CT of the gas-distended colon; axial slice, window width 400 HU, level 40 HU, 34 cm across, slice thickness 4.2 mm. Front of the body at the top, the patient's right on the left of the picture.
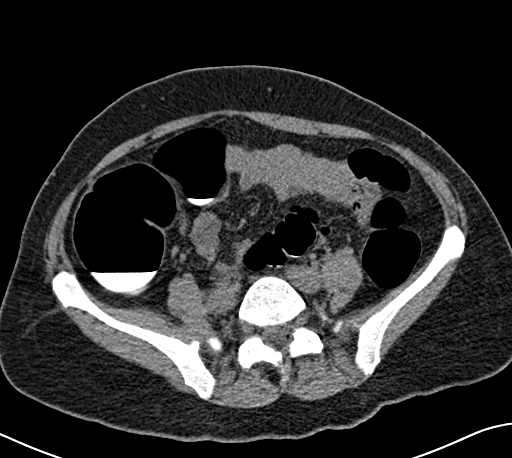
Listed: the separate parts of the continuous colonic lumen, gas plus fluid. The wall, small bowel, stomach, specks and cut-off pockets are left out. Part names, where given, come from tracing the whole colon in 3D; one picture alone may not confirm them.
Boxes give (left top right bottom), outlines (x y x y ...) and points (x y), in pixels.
Patient supine (lying on the back): fluid settles along the posterior wall.
Height: about 3 cm below the top of the iliac crests. 5 separate pieces of colon lumen.
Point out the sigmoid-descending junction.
On the patient's left, (363 232 418 284), 3.2 cm wide, gas only; on the patient's left, (373 202 401 225), 1.6 cm wide, gas only.
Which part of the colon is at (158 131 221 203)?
Transverse colon, 3.1 cm wide, a little fluid, tagged (940 HU), up to 5 mm deep, fluid at (189 197 210 203).
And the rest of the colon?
Ascending colon near the cecum, on the patient's right, (75 165 173 291), 4.8 cm wide, about 10% fluid, tagged (600 HU), up to 15 mm deep, fluid at (92 269 155 291).
Sigmoid colon, near the midline, outline (302 213 314 234 302 252 290 253 279 243 278 248 283 259 278 263 270 263 264 259 261 264 253 264 249 261 249 256 254 249 268 237 274 237 278 226 287 221 288 215 296 217), 2.1 cm wide, gas-filled, no fluid.
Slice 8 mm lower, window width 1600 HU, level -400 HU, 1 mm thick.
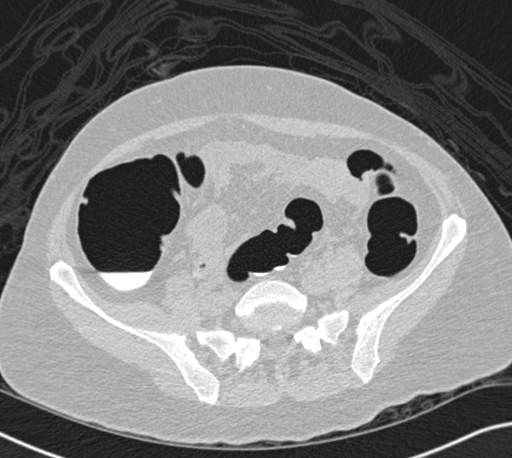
5 separate pieces of colon lumen.
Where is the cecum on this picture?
On the patient's right, outline (180 153 183 154 185 159 194 156 197 157 201 162 203 166 203 175 201 182 197 186 192 185 185 178 177 160 177 155), 1.5 cm wide, no fluid.
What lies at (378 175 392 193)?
Sigmoid-descending junction, 0.7 cm wide, gas-filled, no fluid.
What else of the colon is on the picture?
Ascending colon near the cecum, on the patient's right, (78 155 179 290), 5.6 cm wide, about 10% fluid, tagged (610 HU), up to 14 mm deep, fluid at (99 270 151 290).
Sigmoid colon, near the midline, outline (299 198 315 203 322 220 320 228 310 233 311 239 303 249 298 253 287 251 287 262 275 265 270 270 248 270 247 276 241 280 230 277 227 270 230 259 245 242 265 230 275 234 280 225 296 229 294 220 285 211 293 200), 2.4 cm wide, gas, with bright residue at its wall.
Sigmoid-descending junction, on the patient's left, (365 197 416 275), 2.6 cm wide, filled with gas.
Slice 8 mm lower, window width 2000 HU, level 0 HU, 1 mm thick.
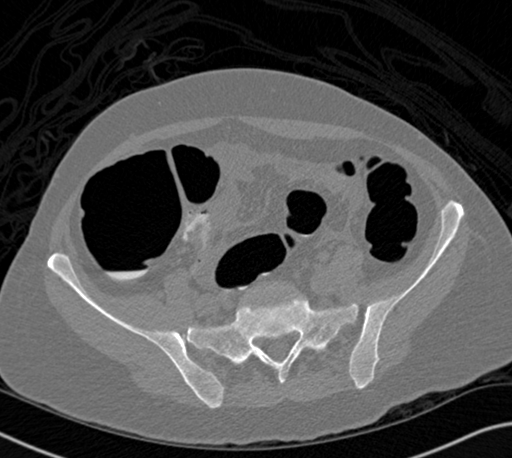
The open lumen of the colon shows in 5 places.
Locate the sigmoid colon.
Near the midline, outline (268 234 277 235 285 249 281 262 270 270 259 272 248 283 230 287 221 286 217 282 216 271 223 256 247 239), 2.5 cm wide, gas-filled; some tagged residue lies along the wall; on the patient's left, (287 191 325 233), 2.2 cm wide, filled with gas.
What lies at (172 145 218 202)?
Cecum, 2.5 cm wide, gas only.
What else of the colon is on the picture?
Cecum near the ascending colon, on the patient's right, (81 150 180 279), 6.4 cm wide, under 5% fluid, tagged (570 HU), up to 8 mm deep, fluid at (106 268 146 279).
Sigmoid-descending junction, on the patient's left, (366 163 416 261), 3.1 cm wide, gas-filled, no fluid.